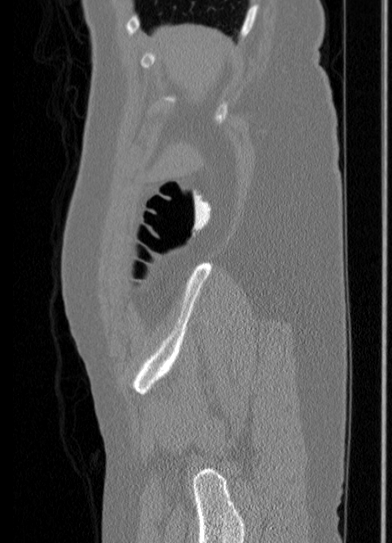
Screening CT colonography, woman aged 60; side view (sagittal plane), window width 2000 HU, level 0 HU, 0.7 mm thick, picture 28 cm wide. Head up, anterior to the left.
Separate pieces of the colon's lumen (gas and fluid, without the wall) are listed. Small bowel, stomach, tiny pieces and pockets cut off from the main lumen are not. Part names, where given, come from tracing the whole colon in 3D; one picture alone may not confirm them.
Boxes give (left top right bottom), outlines (x y x y ...) and points (x y), in pixels.
Position: supine, as the fluid layers on the posterior side.
The plane lies 12 cm right of the midline. Colon lumen: 2 pieces.
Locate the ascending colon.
(135 262 144 277), 0.6 cm wide, gas-filled, no fluid; outline (169 182 175 182 183 195 193 197 195 192 202 201 207 201 211 207 210 218 182 244 158 252 139 238 139 231 143 225 154 238 160 238 152 225 145 222 144 214 157 214 154 208 147 206 147 201 152 197 158 196 167 201 172 199 160 190), 2.9 cm wide, fluid fills about 20%, contrast-tagged, about 790 HU, up to 15 mm deep, fluid at (190 192 211 235).